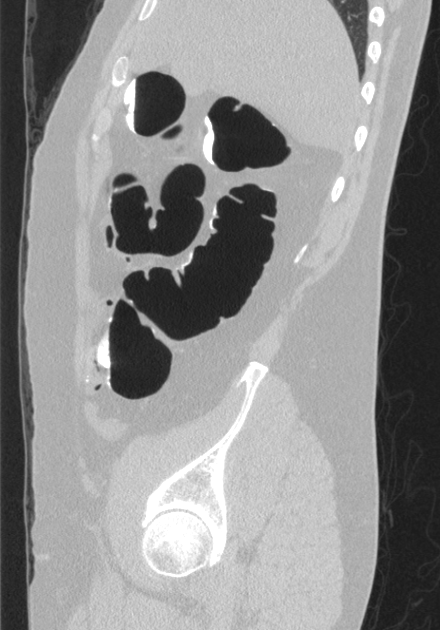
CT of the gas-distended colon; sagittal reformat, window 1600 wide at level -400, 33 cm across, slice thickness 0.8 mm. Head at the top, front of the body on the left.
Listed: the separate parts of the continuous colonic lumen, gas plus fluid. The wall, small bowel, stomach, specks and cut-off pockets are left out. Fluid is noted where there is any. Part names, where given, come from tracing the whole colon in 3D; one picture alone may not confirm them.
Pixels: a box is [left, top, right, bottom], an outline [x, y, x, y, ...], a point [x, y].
Position: prone (face down), as the fluid layers on the anterior side.
The plane lies 9 cm right of the midline. Colon lumen: 6 pieces.
1. Loop of colon: outline [120, 300, 133, 308, 139, 323, 149, 328, 153, 338, 170, 354, 164, 381, 156, 391, 137, 398, 115, 391, 112, 383, 105, 380, 105, 368, 98, 357, 98, 345, 113, 322, 108, 319, 114, 318]; 4.8 cm wide; fluid fills about 10%, tagged (670 HU), up to 11 mm deep, fluid at [98, 329, 112, 382].
2. Loop of colon: outline [185, 165, 197, 167, 203, 175, 202, 192, 194, 196, 202, 208, 201, 221, 188, 245, 172, 254, 119, 249, 116, 244, 119, 232, 109, 207, 113, 196, 142, 187, 143, 208, 151, 210, 147, 227, 152, 231, 157, 227, 157, 212, 165, 210, 162, 188, 169, 175]; 3.0 cm wide.
3. Loop of colon: [114, 174, 133, 185]; 0.7 cm wide.
4. Loop of colon: outline [246, 185, 254, 185, 274, 197, 274, 215, 259, 215, 273, 224, 268, 259, 233, 315, 219, 316, 214, 326, 195, 335, 173, 338, 137, 308, 127, 296, 124, 281, 137, 271, 142, 271, 148, 281, 153, 268, 162, 268, 169, 270, 180, 288, 180, 274, 183, 276, 189, 265, 184, 263, 191, 263, 194, 258, 191, 251, 206, 246, 218, 231, 210, 227, 210, 222, 220, 217, 220, 199, 226, 196, 242, 204, 242, 199, 230, 191]; 5.0 cm wide; gas-filled; some tagged residue lies along the wall.
5. Loop of colon: [125, 72, 184, 135]; 4.2 cm wide; 15% of it is fluid, contrast-tagged, about 820 HU, up to 10 mm deep, fluid at [125, 80, 137, 131].
6. Loop of colon: [204, 97, 288, 170]; 4.3 cm wide; fluid fills about 10%, tagged (1280 HU), up to 9 mm deep, fluid at [204, 119, 215, 160].